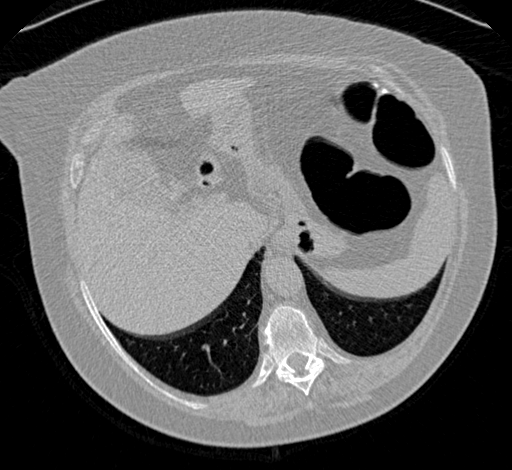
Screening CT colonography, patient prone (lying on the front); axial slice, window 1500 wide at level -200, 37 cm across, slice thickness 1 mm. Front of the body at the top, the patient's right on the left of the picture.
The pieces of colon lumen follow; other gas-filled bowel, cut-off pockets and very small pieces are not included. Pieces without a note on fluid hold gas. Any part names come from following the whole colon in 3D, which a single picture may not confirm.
Pixels: a box is [left, top, right, bottom], an outline [x, y, x, y, ...], a point [x, y].
Level: about 19 cm above the iliac crests. Colon lumen: 3 pieces.
Colonic loop, on the patient's left, at outline [312, 138, 351, 158, 346, 179, 365, 172, 400, 181, 410, 201, 403, 219, 388, 228, 360, 233, 333, 222, 314, 200, 301, 168, 303, 149]: 4.2 cm wide. Colonic loop, on the patient's left, at [343, 83, 375, 121]: 2.0 cm wide. Colonic loop, on the patient's left, at [373, 95, 433, 166]: 3.5 cm wide.